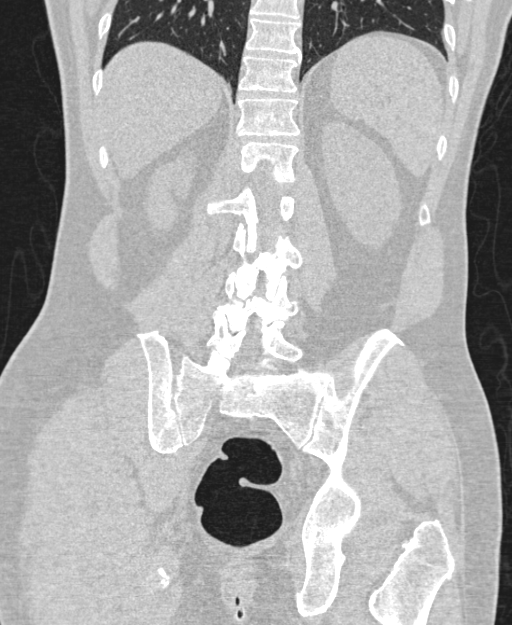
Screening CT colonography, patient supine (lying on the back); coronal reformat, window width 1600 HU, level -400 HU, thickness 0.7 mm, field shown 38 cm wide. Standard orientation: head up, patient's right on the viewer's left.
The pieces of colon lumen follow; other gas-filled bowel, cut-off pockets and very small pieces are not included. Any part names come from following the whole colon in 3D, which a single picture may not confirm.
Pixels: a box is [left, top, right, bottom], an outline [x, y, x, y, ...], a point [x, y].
One piece of colon lumen.
| Part | Side | Place | Width | Content |
| --- | --- | --- | --- | --- |
| rectum near the sigmoid colon | near the midline | [195, 438, 281, 545] | 4.2 cm | gas only |